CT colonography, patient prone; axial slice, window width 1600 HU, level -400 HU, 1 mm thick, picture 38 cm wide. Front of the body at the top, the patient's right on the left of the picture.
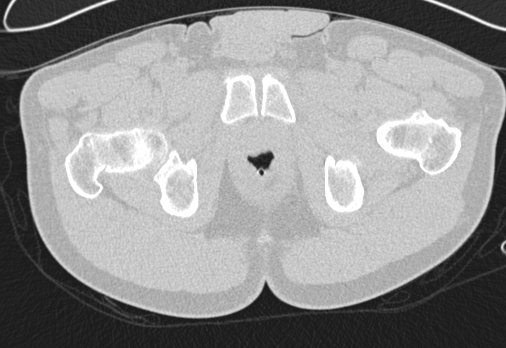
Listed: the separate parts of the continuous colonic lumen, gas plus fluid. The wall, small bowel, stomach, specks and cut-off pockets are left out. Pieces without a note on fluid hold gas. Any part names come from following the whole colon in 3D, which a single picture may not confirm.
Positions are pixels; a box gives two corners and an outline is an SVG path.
Level: about 17 cm below the iliac crests. The open lumen of the colon shows in one place.
1. Rectum, near the midline: x1=248 y1=153 x2=272 y2=168; 0.9 cm wide.